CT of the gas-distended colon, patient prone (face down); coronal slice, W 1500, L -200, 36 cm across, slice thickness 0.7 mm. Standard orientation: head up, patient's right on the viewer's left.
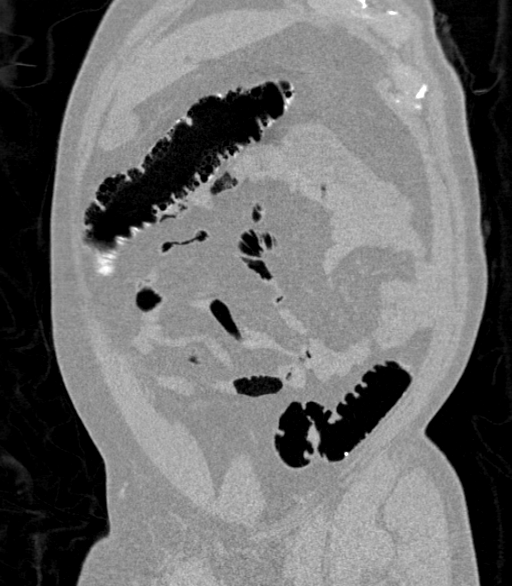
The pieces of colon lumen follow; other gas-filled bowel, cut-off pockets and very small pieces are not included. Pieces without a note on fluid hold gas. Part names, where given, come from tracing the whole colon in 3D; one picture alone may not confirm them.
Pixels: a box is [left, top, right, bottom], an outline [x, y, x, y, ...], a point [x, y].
2 separate pieces of colon lumen.
1. Colonic loop, on the patient's right: outline [267, 83, 278, 90, 283, 83, 290, 94, 279, 92, 281, 114, 257, 123, 257, 140, 249, 135, 249, 142, 235, 142, 232, 154, 225, 149, 230, 145, 215, 157, 209, 151, 215, 161, 206, 180, 197, 171, 198, 184, 184, 188, 180, 197, 172, 193, 173, 202, 164, 209, 153, 204, 154, 220, 129, 225, 127, 236, 116, 234, 106, 243, 89, 235, 94, 226, 86, 224, 86, 212, 95, 212, 93, 205, 105, 208, 97, 196, 108, 177, 123, 175, 131, 182, 134, 170, 142, 176, 146, 157, 157, 157, 152, 153, 160, 141, 171, 142, 177, 123, 193, 125, 188, 111, 200, 100, 225, 101, 231, 92, 250, 94]; 3.4 cm wide; gas-filled; some tagged residue lies along the wall.
2. Colonic loop, on the patient's left: outline [393, 361, 408, 375, 408, 384, 370, 431, 343, 451, 342, 458, 329, 459, 323, 451, 320, 453, 321, 433, 314, 419, 306, 414, 310, 423, 304, 438, 312, 451, 304, 449, 302, 457, 308, 462, 300, 466, 285, 462, 276, 447, 276, 436, 285, 435, 279, 428, 280, 419, 293, 402, 302, 410, 309, 402, 319, 405, 323, 414, 330, 412, 326, 421, 334, 424, 343, 418, 337, 408, 340, 403, 348, 404, 346, 396, 351, 394, 358, 399, 356, 386, 368, 386, 364, 375, 375, 373, 375, 366, 386, 367]; 2.4 cm wide.